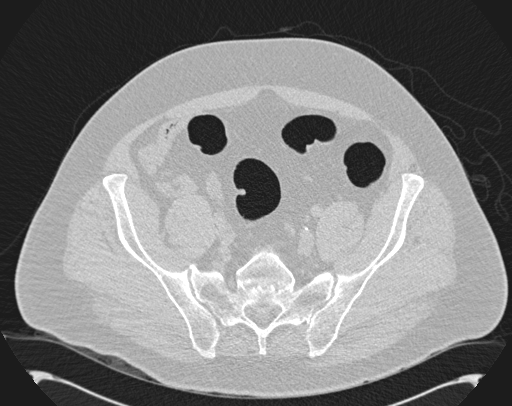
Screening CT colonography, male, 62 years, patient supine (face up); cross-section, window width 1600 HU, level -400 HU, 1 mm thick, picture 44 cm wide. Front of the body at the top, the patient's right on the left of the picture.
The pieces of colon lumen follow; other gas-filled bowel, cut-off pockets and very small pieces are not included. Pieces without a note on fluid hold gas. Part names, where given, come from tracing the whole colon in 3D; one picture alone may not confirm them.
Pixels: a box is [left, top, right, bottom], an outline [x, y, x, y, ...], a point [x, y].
Height: about 7 cm below the top of the iliac crests. Colon lumen: 4 pieces.
| Part | Side | Place | Width |
| --- | --- | --- | --- |
| sigmoid colon | on the patient's right | [188, 115, 226, 154] | 2.7 cm |
| sigmoid colon | near the midline | [234, 159, 279, 219] | 2.9 cm |
| sigmoid colon | on the patient's left | outline [310, 115, 329, 119, 333, 123, 335, 130, 333, 136, 329, 139, 320, 140, 315, 137, 312, 142, 306, 143, 304, 151, 300, 152, 286, 143, 282, 136, 282, 131, 292, 120] | 2.4 cm |
| sigmoid colon | on the patient's left | [344, 143, 384, 186] | 3.2 cm |